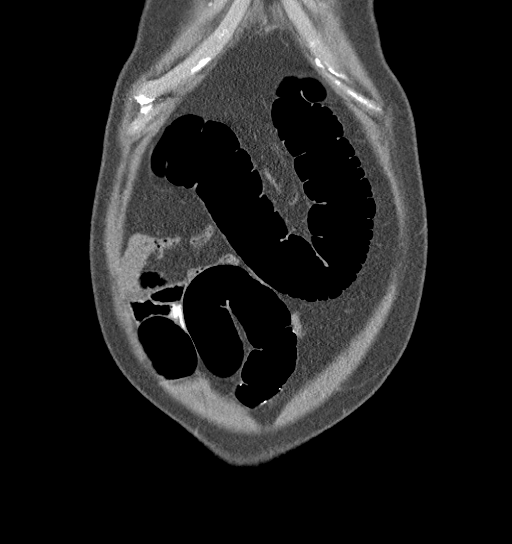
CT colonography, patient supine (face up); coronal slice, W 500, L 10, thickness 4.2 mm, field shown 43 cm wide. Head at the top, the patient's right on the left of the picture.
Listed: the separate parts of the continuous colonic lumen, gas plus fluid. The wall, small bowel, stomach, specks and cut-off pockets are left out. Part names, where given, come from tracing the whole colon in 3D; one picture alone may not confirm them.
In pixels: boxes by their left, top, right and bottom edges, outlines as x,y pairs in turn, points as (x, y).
Colon lumen: 3 pieces.
| Part | Side | Place | Width | Content |
| --- | --- | --- | --- | --- |
| cecum | on the patient's right | (l=140, t=317, r=195, b=377) | 3.4 cm | no fluid |
| transverse colon | across the midline | outline (288,81,321,87,316,100,302,87,298,92,310,108,318,104,335,117,341,135,334,138,344,138,352,149,346,159,358,161,358,180,366,180,371,194,364,198,374,205,372,216,365,217,371,221,365,257,333,297,308,300,265,281,221,230,197,190,199,182,170,181,166,157,161,174,153,166,158,145,178,119,199,118,199,134,209,121,224,125,238,143,233,152,245,152,249,172,257,173,257,197,266,198,285,229,278,241,300,237,329,268,313,240,325,236,309,228,313,206,329,203,305,191,310,178,301,179,295,160,308,150,292,154,273,118,275,101,285,98,279,90) | 4.5 cm | gas-filled, no fluid |
| sigmoid colon | across the midline | outline (218,266,237,267,268,288,289,314,289,323,282,327,290,328,295,336,292,370,274,392,249,405,238,395,239,387,249,385,242,372,250,354,264,348,251,342,230,300,226,298,218,305,226,310,241,348,240,360,230,373,217,373,206,363,185,318,184,300,189,286,200,274) | 3.6 cm | gas, with bright residue at its wall |